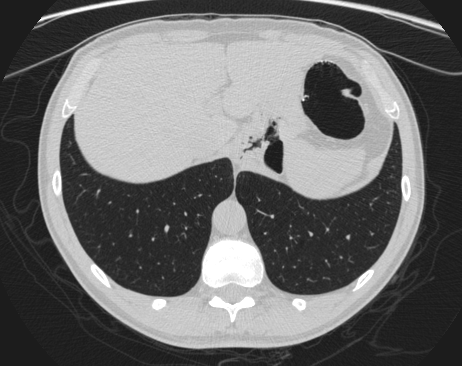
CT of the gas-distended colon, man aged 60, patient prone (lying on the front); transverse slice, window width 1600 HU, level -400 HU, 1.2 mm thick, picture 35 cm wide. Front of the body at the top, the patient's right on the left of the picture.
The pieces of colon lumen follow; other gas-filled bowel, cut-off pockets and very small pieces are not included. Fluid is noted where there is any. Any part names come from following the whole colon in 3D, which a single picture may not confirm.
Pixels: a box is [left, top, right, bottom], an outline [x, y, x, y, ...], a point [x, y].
The slice lies about 17 cm above the top of the iliac crests. The open lumen of the colon shows in one place.
| Part | Side | Place | Width |
| --- | --- | --- | --- |
| loop of colon | on the patient's left | [302, 63, 363, 138] | 3.1 cm |